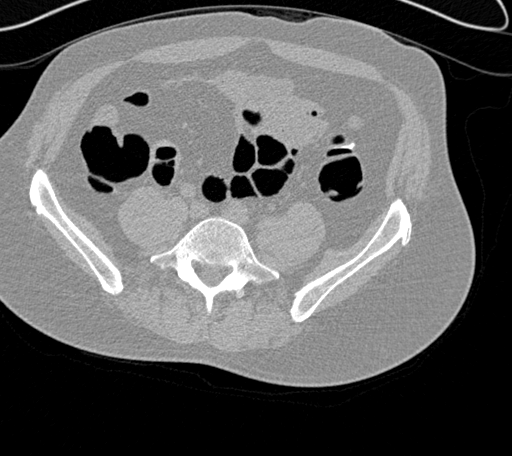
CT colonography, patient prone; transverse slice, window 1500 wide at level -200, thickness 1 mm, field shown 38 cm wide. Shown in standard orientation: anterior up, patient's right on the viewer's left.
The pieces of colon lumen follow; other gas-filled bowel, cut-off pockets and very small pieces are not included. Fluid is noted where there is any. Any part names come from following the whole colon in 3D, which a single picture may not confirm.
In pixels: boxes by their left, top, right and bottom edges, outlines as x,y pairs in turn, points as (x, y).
Level: about 2 cm below the top of the iliac crests. 4 separate pieces of colon lumen.
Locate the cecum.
On the patient's right, (l=81, t=126, r=148, b=181), 2.6 cm wide; on the patient's right, (l=89, t=178, r=111, b=191), 0.6 cm wide.
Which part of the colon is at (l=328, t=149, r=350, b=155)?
Sigmoid-descending junction, 0.4 cm wide, gas-filled; some tagged residue lies along the wall.
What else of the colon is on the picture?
Sigmoid-descending junction, on the patient's left, (l=319, t=157, r=361, b=200), 2.3 cm wide.